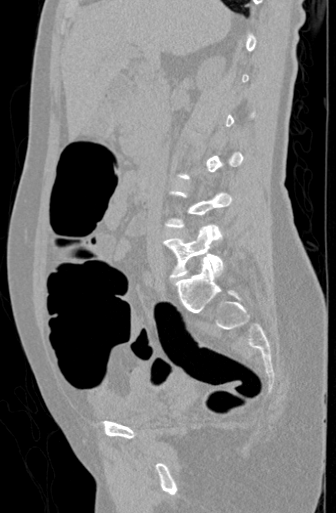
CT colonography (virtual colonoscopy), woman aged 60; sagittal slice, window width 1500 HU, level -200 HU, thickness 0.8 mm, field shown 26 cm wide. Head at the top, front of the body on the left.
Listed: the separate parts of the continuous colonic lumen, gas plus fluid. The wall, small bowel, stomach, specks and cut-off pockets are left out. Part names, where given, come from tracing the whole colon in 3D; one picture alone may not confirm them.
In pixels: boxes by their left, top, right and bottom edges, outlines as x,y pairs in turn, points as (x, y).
Patient supine (lying on the back): fluid settles along the posterior wall.
The plane lies 2 cm right of the midline. Colon lumen: 5 pieces.
1. Cecum: (l=47, t=260, r=144, b=388); 5.3 cm wide; under 5% fluid, untagged (20 HU), up to 12 mm deep, fluid at (l=130, t=309, r=144, b=332).
2. Transverse colon near the hepatic flexure: (l=50, t=142, r=117, b=236); 4.6 cm wide; no fluid.
3. Cecum-ascending junction: (l=77, t=251, r=92, b=257); 0.6 cm wide; filled with gas.
4. Sigmoid colon near the rectum: outline (158,303,169,303,175,308,184,329,199,348,234,360,253,373,259,380,259,391,247,396,236,389,243,383,240,379,212,384,191,376,176,365,160,341,155,318); 2.5 cm wide; filled with gas.
5. Rectum: (l=207, t=391, r=243, b=412); 1.6 cm wide; gas-filled, no fluid.